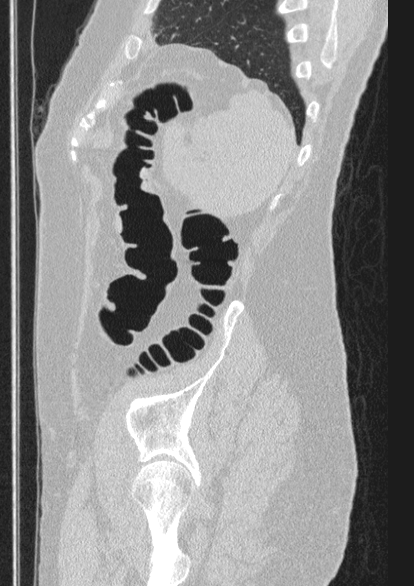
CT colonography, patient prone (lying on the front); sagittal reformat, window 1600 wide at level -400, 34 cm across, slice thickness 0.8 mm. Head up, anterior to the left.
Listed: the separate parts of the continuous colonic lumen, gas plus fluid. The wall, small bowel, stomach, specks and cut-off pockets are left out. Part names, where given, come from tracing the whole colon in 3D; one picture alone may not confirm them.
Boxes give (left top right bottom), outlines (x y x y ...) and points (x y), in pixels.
The plane lies 11 cm left of the midline. Colon lumen: 8 pieces.
| Part | Place | Width | Content |
| --- | --- | --- | --- |
| splenic flexure running into the transverse colon | outline (166 84 184 90 191 107 181 110 173 94 175 115 162 121 155 107 154 116 145 110 142 117 156 131 134 133 151 144 137 146 152 151 152 158 142 159 150 166 140 168 139 188 158 197 176 274 146 326 127 329 132 339 122 344 100 319 104 308 116 309 108 298 110 284 126 275 139 280 147 275 125 258 138 245 121 234 120 213 128 204 116 201 114 165 128 147 132 130 126 116 136 107 135 98) | 3.4 cm | gas-filled, no fluid |
| sigmoid-descending junction | (140 352 156 370) | 0.8 cm | no fluid |
| sigmoid-descending junction | outline (152 345 157 345 160 347 169 364 163 366 160 365 154 359 149 350 149 348) | 1.0 cm | filled with gas |
| sigmoid-descending junction | (163 328 203 361) | 2.0 cm | filled with gas |
| descending colon | (182 215 237 285) | 2.8 cm | gas only |
| sigmoid-descending junction | outline (194 314 203 318 209 323 211 326 211 330 209 332 205 333 190 324 190 317) | 1.0 cm | filled with gas |
| sigmoid-descending junction | (199 304 213 316) | 0.7 cm | gas only |
| descending colon near the sigmoid colon | (201 290 223 304) | 1.1 cm | gas only |